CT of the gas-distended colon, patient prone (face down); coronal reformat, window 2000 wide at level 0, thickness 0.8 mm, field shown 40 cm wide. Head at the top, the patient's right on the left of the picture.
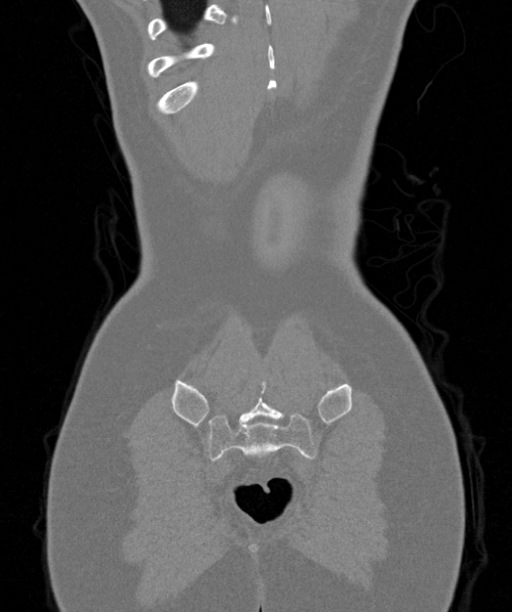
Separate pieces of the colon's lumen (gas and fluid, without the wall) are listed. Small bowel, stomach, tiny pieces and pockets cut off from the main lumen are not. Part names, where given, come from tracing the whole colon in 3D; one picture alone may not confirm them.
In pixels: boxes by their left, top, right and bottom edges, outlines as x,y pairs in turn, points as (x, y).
Colon lumen: one piece.
1. Upper rectum or lowest sigmoid colon, near the midline: (l=235, t=478, r=291, b=522); 2.2 cm wide; no fluid.